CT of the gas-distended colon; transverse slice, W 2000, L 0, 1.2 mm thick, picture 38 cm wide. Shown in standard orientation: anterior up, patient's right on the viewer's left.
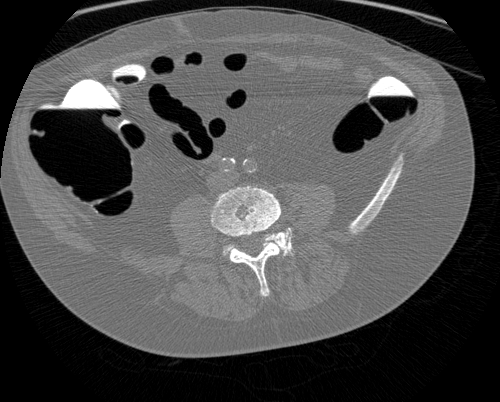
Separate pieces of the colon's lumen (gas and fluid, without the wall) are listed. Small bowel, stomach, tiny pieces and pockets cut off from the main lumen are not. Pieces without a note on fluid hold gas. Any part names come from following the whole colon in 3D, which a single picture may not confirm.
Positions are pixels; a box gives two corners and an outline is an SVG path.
The fluid lies against the front wall of the bowel, so the patient is prone.
Height: at the iliac crests. The open lumen of the colon shows in 4 places.
1. Ascending colon running into the cecum, on the patient's right: outline M89 73L117 91L120 114L109 115L104 111L99 118L127 149L131 177L129 184L111 194L85 200L74 193L70 184H62L43 169L32 152L29 138H41L46 132L31 127L38 107L59 104L69 89Z; 5.5 cm wide; about 20% fluid, tagged (1500 HU), up to 30 mm deep, fluid at x1=38 y1=73 x2=119 y2=111.
2. Ascending colon, on the patient's right: outline M128 191L131 193L130 203L127 208L119 213L105 214L100 212L95 206L110 198L118 196Z; 1.3 cm wide.
3. Sigmoid-descending junction, on the patient's left: outline M364 103L383 124L378 134L369 139L363 138L361 147L353 151L345 152L338 149L333 140L334 132L351 110Z; 2.4 cm wide.
4. Sigmoid-descending junction, on the patient's left: x1=368 y1=76 x2=416 y2=121; 2.8 cm wide; 50% of it is fluid, tagged (1130 HU), up to 18 mm deep, fluid at x1=368 y1=76 x2=413 y2=99.
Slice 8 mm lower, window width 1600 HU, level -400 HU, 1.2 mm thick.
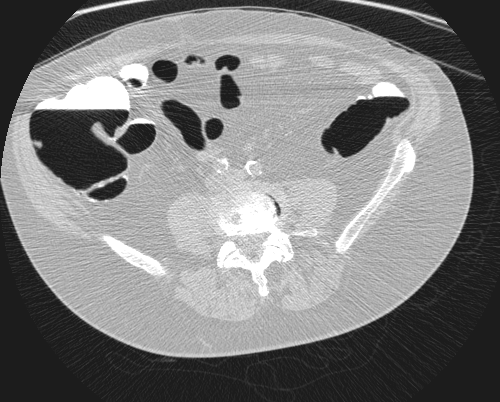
The open lumen of the colon shows in 3 places.
1. Ascending colon running into the cecum, on the patient's right: x1=30 y1=76 x2=128 y2=188; 4.1 cm wide; 30% of it is fluid, tagged bright, near 1540 HU, up to 28 mm deep, fluid at x1=35 y1=76 x2=128 y2=112.
2. Ascending colon, on the patient's right: outline M119 179H123L125 181V184L122 190L113 197L100 199L90 196L89 194L93 191L100 189Z; 1.1 cm wide; gas, with bright residue at its wall.
3. Sigmoid-descending junction, on the patient's left: outline M379 83L393 85L406 99L407 106L396 115H387L379 131L356 152L343 156L334 146L331 147L332 152L328 151L322 143L325 130L331 127L341 113L355 105L359 96L370 95Z; 3.0 cm wide; about 15% fluid, tagged (1070 HU), up to 13 mm deep, fluid at x1=362 y1=83 x2=403 y2=99.
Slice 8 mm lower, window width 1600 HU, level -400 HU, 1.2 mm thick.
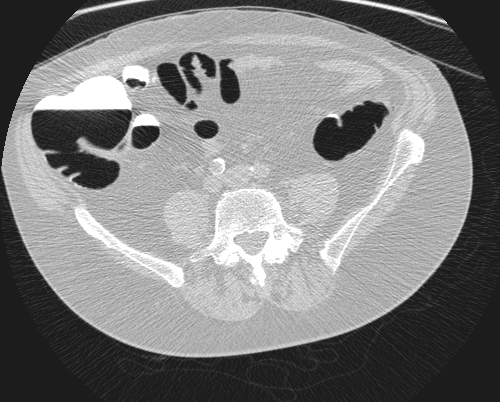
The open lumen of the colon shows in 2 places.
1. Stretch from the ascending colon to the cecum, on the patient's right: outline M99 75H111L122 85L131 114L126 131L110 148L96 145L84 135L75 140L78 153L113 161L118 166L113 181L94 188L73 180L81 171L67 175L62 172L69 168L67 164L54 167L49 163L46 155L61 151L38 145L32 116L43 98L71 93L84 81Z; 4.6 cm wide; fluid fills about 30%, tagged bright, near 1490 HU, up to 28 mm deep, fluid at x1=34 y1=75 x2=131 y2=111.
2. Sigmoid-descending junction, on the patient's left: outline M367 101L384 106L387 111L379 126L373 123L374 132L370 137L359 148L348 151L336 160L327 159L319 154L313 142L320 123L325 118H334L336 125L342 127L341 117L347 111L352 112L355 107L363 106Z; 2.6 cm wide; gas-filled; some tagged residue lies along the wall.